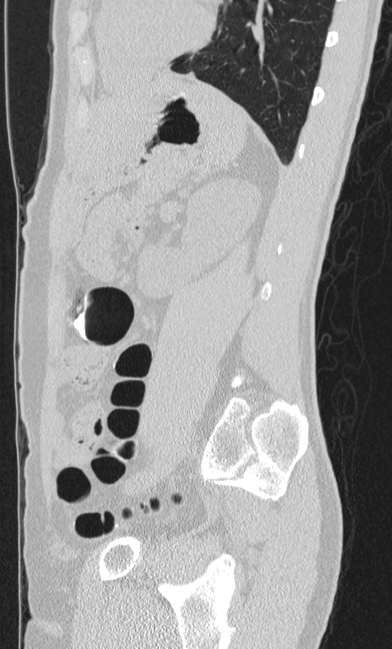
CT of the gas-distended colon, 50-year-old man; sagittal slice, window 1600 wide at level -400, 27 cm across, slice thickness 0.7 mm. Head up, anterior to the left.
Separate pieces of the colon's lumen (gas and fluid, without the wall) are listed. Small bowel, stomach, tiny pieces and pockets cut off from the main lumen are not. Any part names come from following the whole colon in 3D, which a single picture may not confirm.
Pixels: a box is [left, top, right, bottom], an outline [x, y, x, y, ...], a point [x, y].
Patient prone: fluid settles along the front wall.
The plane lies 5 cm left of the midline. The open lumen of the colon shows in 3 places.
Sigmoid colon at [57, 467, 90, 501]: 2.1 cm wide, gas-filled, no fluid. Transverse colon at [74, 287, 133, 345]: 3.0 cm wide, fluid fills about 15%, contrast-tagged, about 650 HU, up to 10 mm deep, fluid at [74, 294, 88, 338]. Sigmoid colon at [76, 512, 113, 537]: 1.6 cm wide, filled with gas.